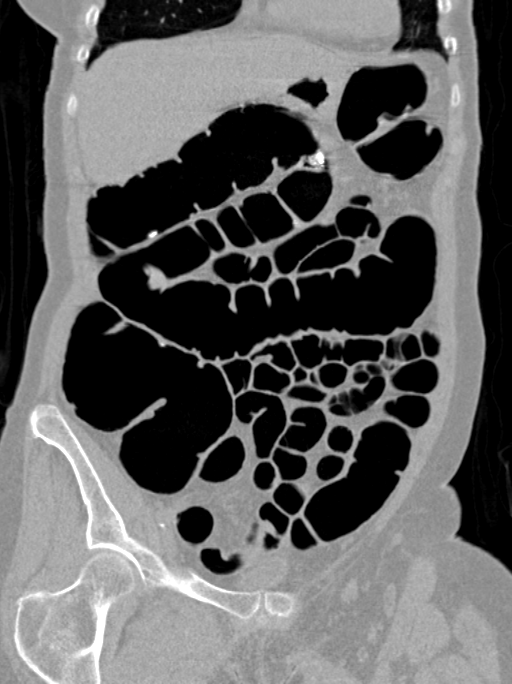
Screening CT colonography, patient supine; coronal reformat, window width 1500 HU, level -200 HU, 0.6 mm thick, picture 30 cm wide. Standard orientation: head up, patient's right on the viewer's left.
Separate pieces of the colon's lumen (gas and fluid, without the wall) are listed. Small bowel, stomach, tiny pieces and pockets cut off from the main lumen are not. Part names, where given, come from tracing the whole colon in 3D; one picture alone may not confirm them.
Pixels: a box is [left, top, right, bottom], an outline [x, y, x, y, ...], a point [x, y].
Colon lumen: 9 pieces.
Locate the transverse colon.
Transverse colon running into the right colic (hepatic) flexure, across the midline, outline [263, 104, 282, 108, 275, 111, 302, 123, 316, 143, 314, 151, 303, 153, 286, 168, 273, 156, 271, 171, 257, 185, 240, 189, 233, 179, 232, 192, 219, 204, 201, 208, 194, 201, 192, 207, 196, 211, 185, 219, 162, 231, 153, 228, 145, 238, 131, 245, 121, 247, 95, 234, 112, 252, 104, 256, 94, 252, 89, 233, 95, 233, 87, 220, 88, 205, 100, 188, 124, 187, 134, 176, 142, 179, 149, 168, 157, 168, 166, 161, 181, 164, 179, 153, 185, 143, 202, 132, 210, 137, 209, 127, 220, 116, 238, 108, 243, 113, 246, 106], 3.8 cm wide, gas, with bright residue at its wall; across the midline, outline [401, 217, 420, 218, 431, 228, 433, 282, 429, 301, 412, 323, 388, 333, 309, 325, 266, 336, 245, 354, 234, 350, 228, 358, 205, 358, 194, 346, 187, 349, 126, 316, 100, 290, 99, 274, 108, 263, 184, 227, 204, 240, 196, 223, 205, 220, 223, 246, 209, 246, 204, 261, 175, 276, 145, 262, 141, 268, 150, 291, 162, 294, 186, 281, 223, 285, 227, 308, 236, 314, 238, 289, 261, 288, 270, 307, 269, 288, 286, 279, 299, 300, 299, 279, 328, 273, 332, 280, 339, 269, 358, 279, 360, 261, 369, 255, 392, 263, 380, 248], 3.8 cm wide, gas only; near the midline, outline [269, 193, 290, 217, 291, 228, 266, 241, 261, 241, 252, 232, 253, 242, 245, 246, 235, 245, 218, 222, 218, 217, 224, 209, 233, 208, 246, 225, 246, 218, 240, 209, 245, 199, 252, 195], 2.2 cm wide, filled with gas; on the patient's left, [278, 171, 331, 220], 2.5 cm wide, filled with gas; splenic flexure running into the transverse colon, on the patient's left, outline [398, 66, 414, 66, 420, 71, 425, 83, 421, 103, 414, 108, 407, 103, 398, 115, 383, 111, 376, 117, 374, 129, 363, 137, 356, 140, 344, 138, 337, 116, 351, 76, 362, 68, 379, 70], 2.7 cm wide, no fluid; on the patient's left, outline [414, 120, 425, 123, 424, 133, 427, 137, 434, 128, 441, 137, 438, 149, 428, 163, 403, 179, 391, 172, 374, 170, 365, 163, 358, 151, 360, 147, 383, 137, 399, 124], 2.8 cm wide, gas-filled, no fluid.
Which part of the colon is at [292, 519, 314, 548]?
Sigmoid colon, 1.1 cm wide, no fluid.
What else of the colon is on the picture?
Cecum near the ascending colon, on the patient's right, outline [99, 302, 120, 318, 102, 333, 105, 336, 132, 325, 150, 334, 160, 348, 168, 345, 193, 355, 198, 369, 208, 363, 223, 378, 231, 399, 229, 424, 203, 451, 195, 453, 197, 459, 189, 477, 174, 492, 155, 492, 138, 484, 120, 458, 124, 434, 153, 418, 155, 411, 167, 403, 165, 396, 148, 404, 127, 424, 112, 430, 96, 428, 81, 418, 76, 413, 76, 404, 67, 399, 63, 374, 71, 332, 81, 311], 5.1 cm wide, gas-filled, no fluid.
Sigmoid colon near the descending colon, on the patient's left, outline [381, 422, 404, 430, 409, 441, 406, 465, 393, 471, 398, 480, 377, 510, 354, 529, 323, 540, 305, 515, 307, 505, 323, 487, 347, 477, 352, 464, 357, 462, 354, 455, 363, 431], 2.9 cm wide, no fluid.